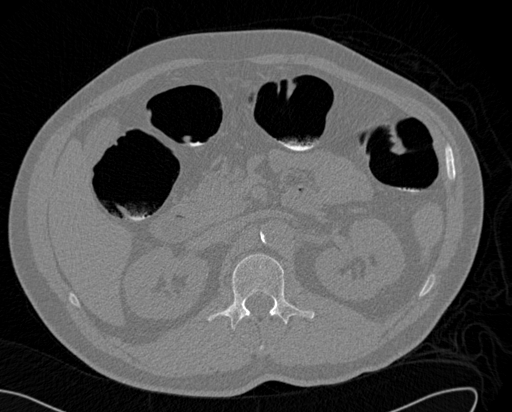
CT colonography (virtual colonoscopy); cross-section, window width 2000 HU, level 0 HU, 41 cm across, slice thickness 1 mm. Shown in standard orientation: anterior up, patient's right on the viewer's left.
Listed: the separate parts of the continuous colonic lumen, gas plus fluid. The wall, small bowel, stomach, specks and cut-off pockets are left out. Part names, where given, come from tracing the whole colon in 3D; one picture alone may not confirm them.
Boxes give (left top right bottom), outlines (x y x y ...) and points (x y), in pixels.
Patient supine (face up): fluid settles along the posterior wall.
Height: about 10 cm above the top of the iliac crests. The open lumen of the colon shows in 4 places.
1. Loop of colon, on the patient's right: (93 130 179 217); 5.4 cm wide; gas-filled, no fluid.
2. Loop of colon, on the patient's right: (147 85 221 142); 4.0 cm wide; gas-filled; some tagged residue lies along the wall.
3. Loop of colon, on the patient's left: (254 75 332 151); 4.0 cm wide; about 10% fluid, contrast-tagged, about 270 HU, up to 12 mm deep, fluid at (277 137 318 151).
4. Loop of colon, on the patient's left: (367 118 437 192); 3.1 cm wide; under 5% fluid, tagged bright, near 270 HU, up to 5 mm deep, fluid at (402 187 419 192).